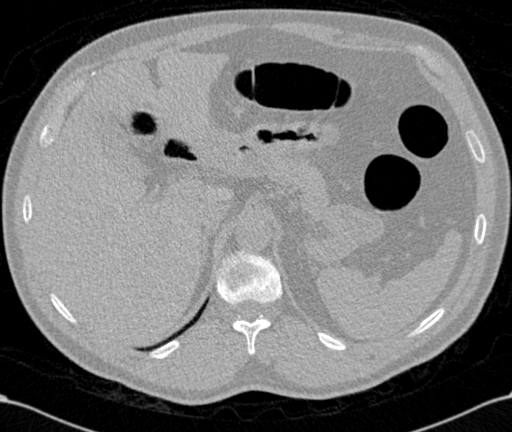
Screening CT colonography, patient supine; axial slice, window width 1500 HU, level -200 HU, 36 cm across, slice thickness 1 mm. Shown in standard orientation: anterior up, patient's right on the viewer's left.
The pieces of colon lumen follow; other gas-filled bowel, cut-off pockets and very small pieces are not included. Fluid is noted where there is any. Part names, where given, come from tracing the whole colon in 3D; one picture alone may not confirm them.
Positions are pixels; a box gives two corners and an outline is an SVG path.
Height: about 17 cm above the iliac crests. 4 separate pieces of colon lumen.
Hepatic flexure, on the patient's right, at x1=134 y1=113 x2=154 y2=133: 1.1 cm wide. Transverse colon, on the patient's left, at x1=236 y1=63 x2=349 y2=109: 3.1 cm wide. Descending colon near the splenic flexure, on the patient's left, at x1=365 y1=155 x2=419 y2=209: 3.6 cm wide. Transverse colon near the splenic flexure, on the patient's left, at x1=399 y1=106 x2=447 y2=157: 3.2 cm wide.